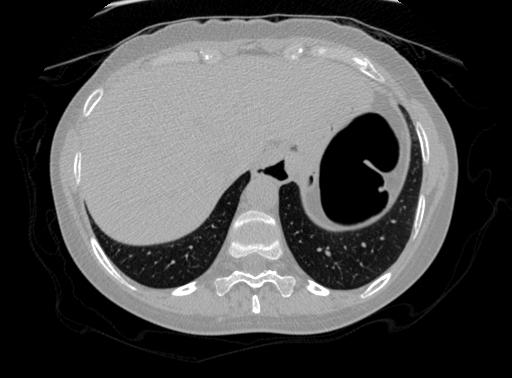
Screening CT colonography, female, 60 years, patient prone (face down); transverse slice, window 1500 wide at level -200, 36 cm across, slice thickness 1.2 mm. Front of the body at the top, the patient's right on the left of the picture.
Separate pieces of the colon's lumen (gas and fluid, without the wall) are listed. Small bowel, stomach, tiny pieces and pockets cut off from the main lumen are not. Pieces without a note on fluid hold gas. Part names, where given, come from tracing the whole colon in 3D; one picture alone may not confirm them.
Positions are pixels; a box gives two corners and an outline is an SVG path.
Level: about 19 cm above the top of the iliac crests. Colon lumen: one piece.
| Part | Side | Place | Width |
| --- | --- | --- | --- |
| descending colon running into the splenic flexure | on the patient's left | x1=320 y1=113 x2=398 y2=224 | 4.0 cm |